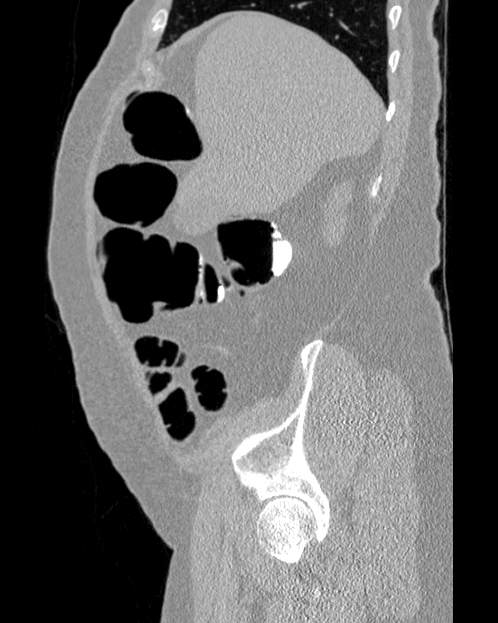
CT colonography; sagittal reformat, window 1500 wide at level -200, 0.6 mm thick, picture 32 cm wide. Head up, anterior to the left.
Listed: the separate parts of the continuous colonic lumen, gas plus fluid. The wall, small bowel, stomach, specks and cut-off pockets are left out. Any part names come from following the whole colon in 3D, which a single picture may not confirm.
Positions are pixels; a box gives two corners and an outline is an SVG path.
Patient supine (face up): fluid settles along the posterior wall.
The plane lies 9 cm right of the midline. Colon lumen: 5 pieces.
1. Colonic loop: x1=94 y1=163 x2=176 y2=226; 3.6 cm wide; no fluid.
2. Colonic loop: x1=104 y1=228 x2=197 y2=322; 4.2 cm wide; no fluid.
3. Colonic loop: x1=124 y1=93 x2=200 y2=159; 3.6 cm wide; a trace of fluid.
4. Colonic loop: x1=205 y1=265 x2=218 y2=301; 0.8 cm wide; gas, with bright residue at its wall.
5. Colonic loop: x1=218 y1=220 x2=291 y2=284; 3.2 cm wide; about 25% fluid, contrast-tagged, about 1220 HU, up to 14 mm deep, fluid at x1=270 y1=222 x2=291 y2=279.